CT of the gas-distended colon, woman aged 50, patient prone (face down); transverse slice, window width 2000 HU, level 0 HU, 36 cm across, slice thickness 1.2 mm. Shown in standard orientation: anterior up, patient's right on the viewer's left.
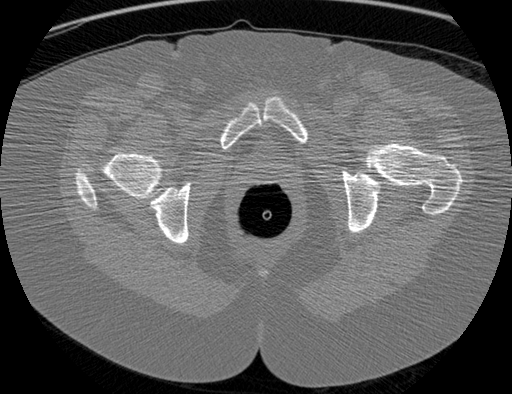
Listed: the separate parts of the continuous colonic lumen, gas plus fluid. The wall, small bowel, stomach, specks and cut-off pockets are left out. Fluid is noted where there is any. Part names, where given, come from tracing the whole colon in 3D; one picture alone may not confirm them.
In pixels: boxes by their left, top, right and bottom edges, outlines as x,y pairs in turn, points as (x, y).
Height: about 15 cm below the iliac crests. Colon lumen: one piece.
1. Rectum, near the midline: (l=239, t=184, r=290, b=237); 3.2 cm wide; gas, with bright residue at its wall.
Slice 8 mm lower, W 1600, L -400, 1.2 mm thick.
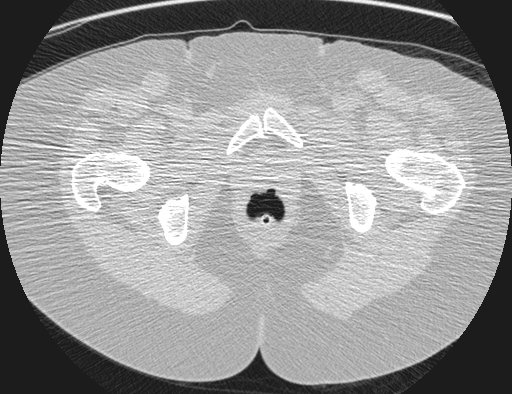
One piece of colon lumen.
1. Rectum, near the midline: (l=247, t=193, r=283, b=219); 1.2 cm wide.